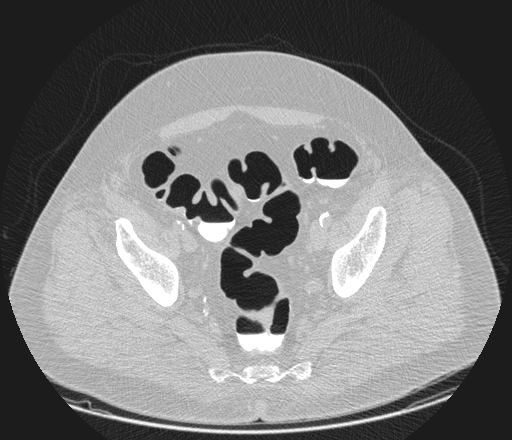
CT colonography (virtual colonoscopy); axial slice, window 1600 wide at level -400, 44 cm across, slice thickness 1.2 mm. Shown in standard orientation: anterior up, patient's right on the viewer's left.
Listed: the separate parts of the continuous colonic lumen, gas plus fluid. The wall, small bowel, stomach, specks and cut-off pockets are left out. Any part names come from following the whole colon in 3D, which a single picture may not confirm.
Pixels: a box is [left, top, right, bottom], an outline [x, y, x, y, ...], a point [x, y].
Patient supine (face up): fluid settles along the back wall.
Height: about 12 cm below the top of the iliac crests. Colon lumen: 8 pieces.
| Part | Side | Place | Width | Content |
| --- | --- | --- | --- | --- |
| colon | on the patient's right | [142, 152, 173, 187] | 2.3 cm | filled with gas |
| colon | on the patient's right | outline [182, 175, 190, 175, 199, 183, 199, 187, 190, 200, 193, 205, 201, 200, 204, 192, 206, 200, 211, 206, 216, 206, 219, 200, 232, 217, 233, 224, 220, 240, 211, 241, 201, 234, 202, 217, 199, 214, 189, 222, 186, 214, 187, 208, 184, 205, 172, 206, 166, 201, 171, 192, 171, 185] | 2.5 cm | 30% of it is fluid, tagged bright, near 1000 HU, up to 20 mm deep, fluid at [200, 219, 233, 241] |
| colon | on the patient's right | outline [215, 181, 219, 181, 223, 184, 228, 195, 233, 201, 235, 206, 234, 207, 220, 195, 218, 198, 217, 197, 212, 187, 212, 184] | 1.0 cm | gas only |
| colon | near the midline | outline [229, 248, 250, 260, 251, 265, 242, 271, 245, 278, 258, 273, 273, 279, 277, 292, 269, 303, 258, 309, 244, 308, 237, 303, 235, 297, 226, 295, 221, 286, 221, 259, 223, 252] | 2.7 cm | filled with gas |
| colon | near the midline | outline [252, 152, 265, 154, 275, 165, 280, 175, 280, 183, 269, 193, 267, 192, 270, 182, 264, 181, 259, 187, 258, 197, 255, 198, 247, 196, 245, 188, 239, 182, 233, 180, 228, 169, 230, 162, 237, 160, 240, 163, 241, 171, 244, 173, 248, 168, 245, 161, 246, 156] | 2.2 cm | gas-filled; some tagged residue lies along the wall |
| colon | near the midline | outline [287, 191, 296, 196, 299, 205, 295, 215, 297, 230, 290, 243, 274, 254, 261, 249, 259, 255, 231, 243, 235, 234, 245, 227, 251, 228, 255, 220, 270, 224, 273, 219, 263, 212, 264, 205] | 2.5 cm | gas only |
| colon | near the midline | outline [285, 299, 287, 299, 288, 306, 287, 321, 282, 332, 283, 336, 280, 344, 271, 351, 244, 349, 238, 338, 237, 320, 244, 318, 259, 325, 260, 327, 258, 328, 261, 333, 272, 334, 273, 331, 271, 329, 275, 327, 272, 325, 276, 306, 281, 300] | 2.0 cm | fluid fills about 55%, contrast-tagged, about 890 HU, up to 17 mm deep, fluid at [238, 332, 283, 351] |
| colon | on the patient's left | [294, 138, 356, 186] | 2.8 cm | fluid fills about 15%, tagged bright, near 1010 HU, up to 9 mm deep, fluid at [303, 177, 347, 186] |